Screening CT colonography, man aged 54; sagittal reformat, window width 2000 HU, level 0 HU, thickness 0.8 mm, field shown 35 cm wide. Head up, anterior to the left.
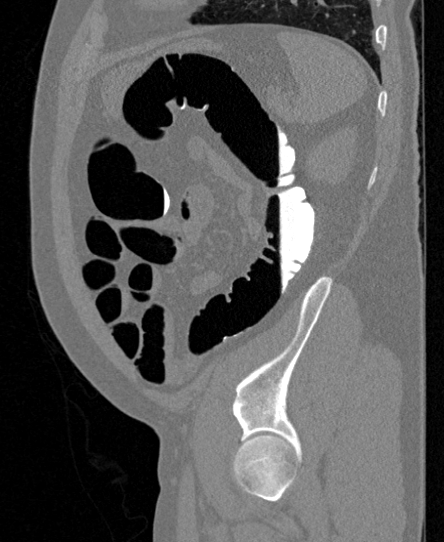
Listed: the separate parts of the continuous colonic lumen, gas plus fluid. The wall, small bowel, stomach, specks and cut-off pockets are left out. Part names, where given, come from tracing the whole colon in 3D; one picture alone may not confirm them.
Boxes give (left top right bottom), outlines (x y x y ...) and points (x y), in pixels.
The fluid lies against the back wall of the bowel, so the patient is supine (lying on the back).
The plane lies 9 cm left of the midline. 3 separate pieces of colon lumen.
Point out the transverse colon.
(88 143 163 219), 4.0 cm wide, gas, with bright residue at its wall; stretch from the descending colon to the transverse colon, outline (171 54 177 54 179 60 184 54 212 57 235 73 268 119 280 127 294 151 291 169 284 175 292 176 291 182 270 186 251 171 230 149 222 133 210 124 205 114 208 102 198 108 190 106 185 95 181 105 175 96 166 100 164 106 171 122 157 127 162 132 156 138 142 135 126 120 126 92 156 60 162 57 174 78 166 56), 3.9 cm wide, fluid fills about 5%, contrast-tagged, about 1100 HU, up to 16 mm deep, fluid at (275 125 294 185).
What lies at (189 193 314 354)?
Descending colon near the sigmoid colon, 3.5 cm wide, 35% of it is fluid, contrast-tagged, about 1210 HU, up to 30 mm deep, fluid at (277 193 314 291).